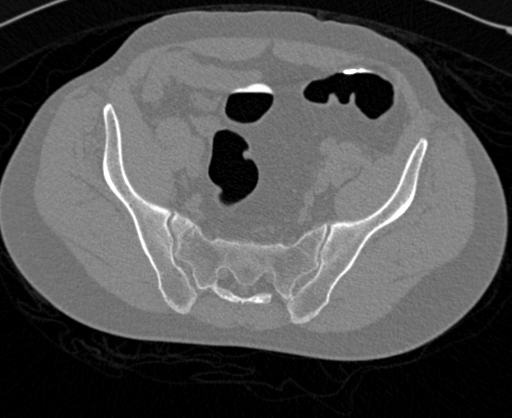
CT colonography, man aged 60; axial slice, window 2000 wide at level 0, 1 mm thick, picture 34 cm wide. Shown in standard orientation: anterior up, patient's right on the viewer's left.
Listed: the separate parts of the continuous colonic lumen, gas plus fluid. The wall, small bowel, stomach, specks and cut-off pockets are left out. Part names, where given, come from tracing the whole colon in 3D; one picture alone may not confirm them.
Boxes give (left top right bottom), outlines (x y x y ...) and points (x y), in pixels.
The fluid lies against the front wall of the bowel, so the patient is prone (lying on the front).
Height: about 7 cm below the top of the iliac crests. The open lumen of the colon shows in 3 places.
1. Upper rectum or lowest sigmoid colon, near the midline: (209 130 257 202); 2.5 cm wide; filled with gas.
2. Sigmoid colon, near the midline: (226 83 272 121); 2.2 cm wide; 20% of it is fluid, contrast-tagged, about 980 HU, up to 8 mm deep, fluid at (231 83 271 94).
3. Sigmoid colon, on the patient's left: outline (346 69 366 69 388 82 392 90 389 107 373 118 357 105 354 91 348 95 348 101 344 103 333 91 327 95 324 102 313 101 305 96 304 91 312 82 340 74); 2.4 cm wide; fluid fills about 5%, tagged (1330 HU), up to 5 mm deep, fluid at (342 69 371 75).